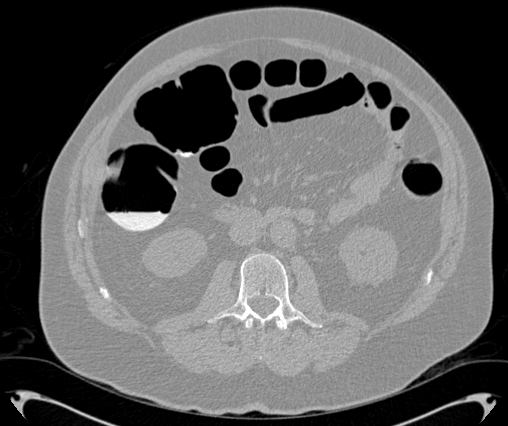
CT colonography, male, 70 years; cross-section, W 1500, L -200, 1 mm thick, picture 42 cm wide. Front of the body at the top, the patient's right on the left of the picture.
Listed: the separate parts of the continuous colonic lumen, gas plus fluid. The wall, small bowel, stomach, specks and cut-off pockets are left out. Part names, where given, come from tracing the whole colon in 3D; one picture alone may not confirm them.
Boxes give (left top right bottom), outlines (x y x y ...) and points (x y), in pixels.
The fluid lies against the posterior wall of the bowel, so the patient is supine (lying on the back).
Height: about 6 cm above the top of the iliac crests. Colon lumen: 3 pieces.
Ascending colon, on the patient's right, at (102 145 177 231): 4.8 cm wide, 20% of it is fluid, tagged bright, near 430 HU, up to 18 mm deep, fluid at (107 210 167 231). Transverse colon near the hepatic flexure, on the patient's right, at (134 65 237 156): 5.2 cm wide, under 5% fluid, contrast-tagged, about 420 HU, up to 7 mm deep, fluid at (177 149 192 156). Descending colon, on the patient's left, at (403 164 441 194): 2.4 cm wide, no fluid.